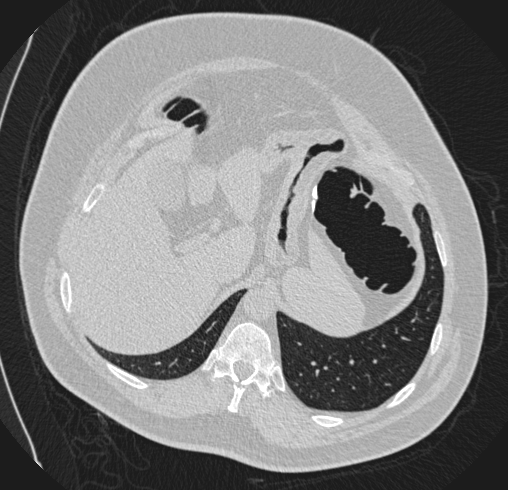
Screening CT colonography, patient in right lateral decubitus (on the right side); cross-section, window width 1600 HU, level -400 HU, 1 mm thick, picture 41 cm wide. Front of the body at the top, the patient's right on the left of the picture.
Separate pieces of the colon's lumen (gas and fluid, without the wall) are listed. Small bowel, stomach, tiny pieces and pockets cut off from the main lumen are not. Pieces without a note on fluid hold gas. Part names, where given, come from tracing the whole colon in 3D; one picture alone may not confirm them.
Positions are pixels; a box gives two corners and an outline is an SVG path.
The slice lies about 17 cm above the top of the iliac crests. Colon lumen: 3 pieces.
1. Transverse colon, on the patient's right: outline M178 97H180L181 100L190 99L199 107L194 109L179 120H174L169 118L167 114L178 103H173L164 111L163 109L169 102Z; 1.3 cm wide.
2. Transverse colon, on the patient's right: outline M200 112H203L206 118L203 129L200 132H198V123L186 126L183 122L191 116Z; 0.9 cm wide.
3. Left colic (splenic) flexure running into the transverse colon, on the patient's left: outline M336 167L351 170L370 183L369 194L360 180L359 189L353 182L349 197H367L365 209L375 202L384 214L381 224L398 229L399 236L408 241L406 246L414 250L412 274L398 291L384 292L386 282L377 289L369 288V278L354 272L345 252L315 217L318 184L326 171L336 172Z; 4.4 cm wide; gas, with bright residue at its wall.